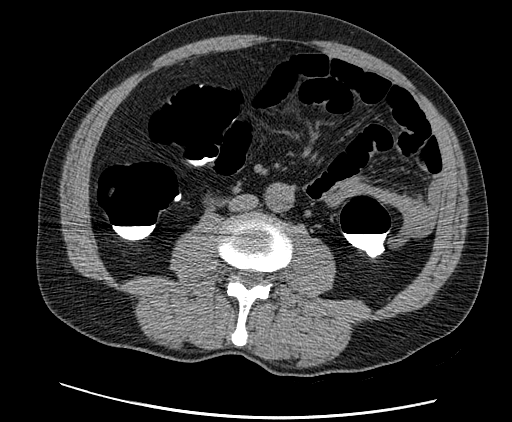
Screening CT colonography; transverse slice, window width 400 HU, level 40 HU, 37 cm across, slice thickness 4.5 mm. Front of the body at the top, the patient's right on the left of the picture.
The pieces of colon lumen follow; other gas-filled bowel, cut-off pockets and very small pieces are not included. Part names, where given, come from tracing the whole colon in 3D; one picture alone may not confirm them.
In pixels: boxes by their left, top, right and bottom edges, outlines as x,y pairs in turn, points as (x, y).
Patient supine: fluid settles along the back wall.
The slice lies about 3 cm above the iliac crests. Colon lumen: 4 pieces.
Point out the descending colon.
On the patient's left, (l=341, t=197, r=388, b=255), 2.8 cm wide, about 35% fluid, tagged bright, near 1230 HU, up to 18 mm deep, fluid at (l=345, t=231, r=385, b=255).
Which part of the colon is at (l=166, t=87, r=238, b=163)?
Transverse colon, 3.5 cm wide, under 5% fluid, contrast-tagged, about 790 HU, up to 6 mm deep, fluid at (l=193, t=155, r=213, b=163).
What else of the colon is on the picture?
Ascending colon, on the patient's right, (l=102, t=164, r=176, b=239), 3.3 cm wide, 15% of it is fluid, tagged (1220 HU), up to 12 mm deep, fluid at (l=114, t=223, r=153, b=239).
Transverse colon, on the patient's right, outline (160,114,162,116,167,131,167,141,161,140,156,137,151,127,154,118), 1.0 cm wide, no fluid.